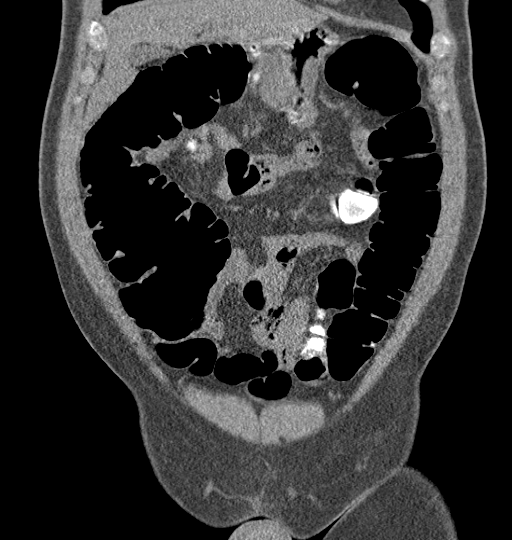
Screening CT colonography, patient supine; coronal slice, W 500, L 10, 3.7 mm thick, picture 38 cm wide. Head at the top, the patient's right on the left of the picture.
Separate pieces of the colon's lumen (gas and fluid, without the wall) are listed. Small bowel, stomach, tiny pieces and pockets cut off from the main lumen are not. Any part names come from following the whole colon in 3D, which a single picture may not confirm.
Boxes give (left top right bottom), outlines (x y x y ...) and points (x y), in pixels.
Colon lumen: 8 pieces.
1. Loop of colon, on the patient's right: outline (202 46 210 56 213 46 243 51 248 67 238 96 223 101 216 86 216 97 207 98 217 107 200 124 185 125 172 109 176 134 164 138 157 132 153 146 115 143 127 152 129 168 156 169 148 186 161 178 160 191 173 183 188 200 173 223 183 218 188 225 199 204 214 217 207 230 218 221 226 227 212 243 226 239 229 253 200 309 186 319 190 331 170 339 139 325 121 298 121 291 141 286 159 265 135 279 112 272 110 263 127 253 116 248 105 259 98 247 94 233 105 225 102 219 92 225 88 220 86 202 94 194 93 184 83 180 82 153 92 128 141 72 164 73 170 59 189 60 186 52); 5.1 cm wide; no fluid.
2. Loop of colon, near the midline: (250 372 289 397); 1.6 cm wide; gas-filled, no fluid.
3. Loop of colon, on the patient's left: (295 359 323 379); 1.2 cm wide; filled with gas.
4. Loop of colon, on the patient's left: (319 261 353 307); 2.4 cm wide; filled with gas.
5. Loop of colon, on the patient's left: (326 37 418 113); 4.2 cm wide; no fluid.
6. Loop of colon, on the patient's left: outline (431 155 441 166 435 187 421 190 438 194 434 229 423 234 428 245 419 264 410 266 409 287 394 288 401 298 383 295 398 304 396 313 385 318 368 311 385 323 378 340 359 344 371 354 352 375 337 378 330 372 328 342 338 337 329 329 335 316 361 309 356 289 369 290 358 282 364 275 359 263 366 250 376 251 373 227 386 222 380 218 381 195 389 190 378 187 381 163); 3.7 cm wide; filled with gas.
7. Loop of colon, on the patient's left: (328 182 376 222); 2.3 cm wide; filled with fluid, tagged (820 HU).
8. Loop of colon, on the patient's left: (369 109 433 156); 2.8 cm wide; filled with gas.